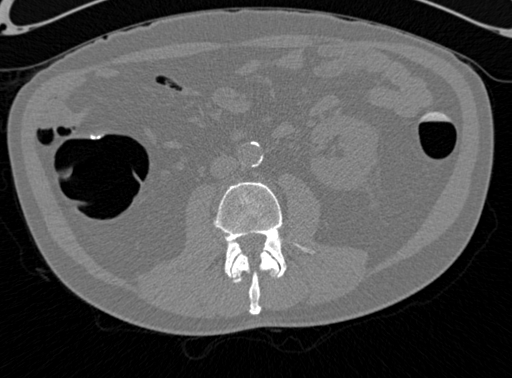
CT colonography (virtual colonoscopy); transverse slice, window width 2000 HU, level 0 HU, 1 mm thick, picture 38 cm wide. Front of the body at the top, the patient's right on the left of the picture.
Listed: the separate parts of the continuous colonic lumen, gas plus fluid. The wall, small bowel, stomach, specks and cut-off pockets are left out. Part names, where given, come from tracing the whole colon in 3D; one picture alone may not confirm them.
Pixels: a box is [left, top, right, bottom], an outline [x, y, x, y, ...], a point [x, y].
Patient prone (face down): fluid settles along the anterior wall.
Height: about 5 cm above the top of the iliac crests. 2 separate pieces of colon lumen.
Colonic loop, on the patient's right, at [55, 135, 147, 218]: 4.4 cm wide, gas, with bright residue at its wall. Colonic loop, on the patient's left, at [419, 112, 455, 158]: 2.6 cm wide, about 20% fluid, contrast-tagged, about 370 HU, up to 9 mm deep, fluid at [420, 112, 451, 123].
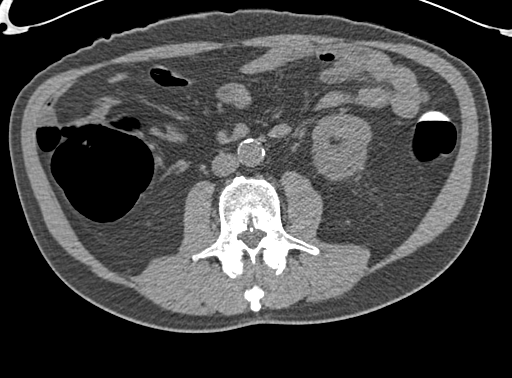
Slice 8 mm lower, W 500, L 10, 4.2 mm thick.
2 separate pieces of colon lumen.
Colonic loop, on the patient's right, at [52, 126, 152, 220]: 5.3 cm wide, no fluid. Colonic loop, on the patient's left, at [415, 112, 455, 157]: 2.5 cm wide, 20% of it is fluid, tagged bright, near 360 HU, up to 8 mm deep, fluid at [419, 112, 449, 122].
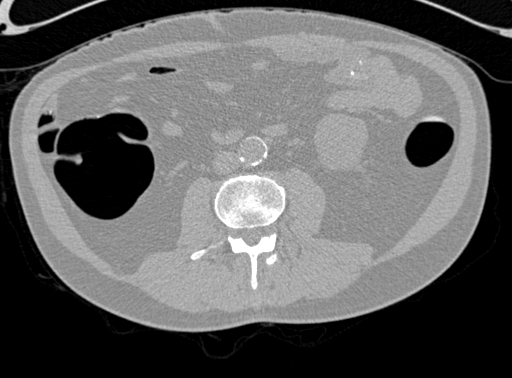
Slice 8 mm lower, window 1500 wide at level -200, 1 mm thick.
2 separate pieces of colon lumen.
Colonic loop, on the patient's right, at [54, 114, 153, 218]: 4.9 cm wide, filled with gas. Colonic loop, on the patient's left, at [406, 117, 452, 166]: 2.9 cm wide, fluid fills about 5%, tagged (290 HU), up to 4 mm deep, fluid at [422, 117, 443, 122].